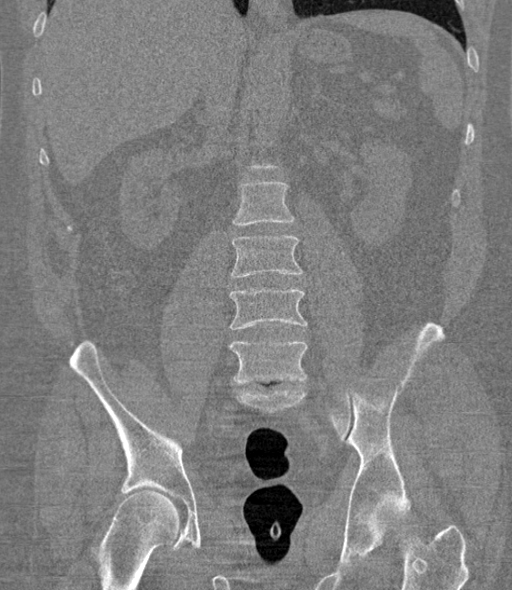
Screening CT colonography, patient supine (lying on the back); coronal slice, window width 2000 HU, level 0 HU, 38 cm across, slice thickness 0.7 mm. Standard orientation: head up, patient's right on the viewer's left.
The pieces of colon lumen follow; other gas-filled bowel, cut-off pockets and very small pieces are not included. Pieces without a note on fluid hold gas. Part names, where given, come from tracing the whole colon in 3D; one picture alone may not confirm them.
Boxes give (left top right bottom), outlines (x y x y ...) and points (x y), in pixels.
The open lumen of the colon shows in 2 places.
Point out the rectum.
Near the midline, outline (277 485 284 486 294 495 301 511 289 533 285 553 280 559 273 561 261 556 256 546 256 536 245 518 244 507 247 498 255 491), 3.8 cm wide; near the midline, (246 429 287 478), 2.8 cm wide.